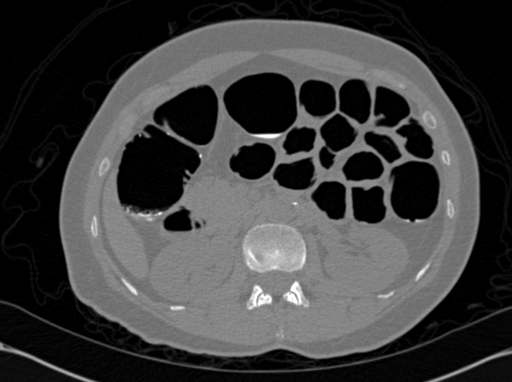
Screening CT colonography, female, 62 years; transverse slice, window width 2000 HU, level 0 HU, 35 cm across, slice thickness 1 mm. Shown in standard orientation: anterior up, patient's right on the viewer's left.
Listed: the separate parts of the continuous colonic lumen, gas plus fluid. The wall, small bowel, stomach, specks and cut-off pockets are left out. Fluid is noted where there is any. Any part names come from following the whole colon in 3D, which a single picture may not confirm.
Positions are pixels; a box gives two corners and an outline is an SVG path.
The fluid lies against the posterior wall of the bowel, so the patient is supine (lying on the back).
Level: about 9 cm above the iliac crests. Colon lumen: 4 pieces.
Ascending colon near the hepatic flexure, on the patient's right, at x1=118 y1=125 x2=199 y2=220: 4.3 cm wide, about 5% fluid, near 160 HU, up to 11 mm deep, fluid at x1=127 y1=205 x2=163 y2=220. Hepatic flexure, on the patient's right, at x1=154 y1=86 x2=217 y2=144: 3.2 cm wide. Transverse colon, near the midline, at x1=224 y1=73 x2=296 y2=137: 4.2 cm wide, 5% of it is fluid, tagged bright, near 880 HU, up to 3 mm deep, fluid at x1=251 y1=133 x2=280 y2=137. Descending colon, on the patient's left, at x1=391 y1=162 x2=438 y2=220: 3.1 cm wide.